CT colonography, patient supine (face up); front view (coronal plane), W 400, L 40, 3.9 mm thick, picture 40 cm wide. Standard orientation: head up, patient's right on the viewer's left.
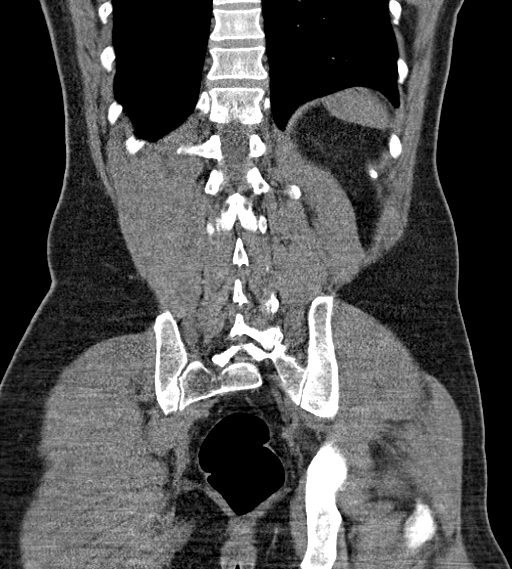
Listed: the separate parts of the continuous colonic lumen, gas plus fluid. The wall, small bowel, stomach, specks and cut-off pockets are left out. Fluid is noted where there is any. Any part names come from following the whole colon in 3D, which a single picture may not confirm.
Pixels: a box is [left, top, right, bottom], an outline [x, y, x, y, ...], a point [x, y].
The open lumen of the colon shows in one place.
Loop of colon, near the midline, at [200, 415, 282, 512]: 4.7 cm wide.